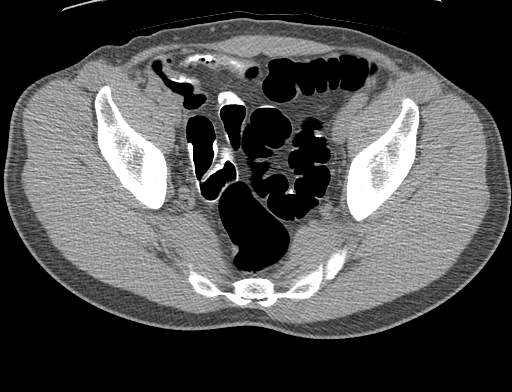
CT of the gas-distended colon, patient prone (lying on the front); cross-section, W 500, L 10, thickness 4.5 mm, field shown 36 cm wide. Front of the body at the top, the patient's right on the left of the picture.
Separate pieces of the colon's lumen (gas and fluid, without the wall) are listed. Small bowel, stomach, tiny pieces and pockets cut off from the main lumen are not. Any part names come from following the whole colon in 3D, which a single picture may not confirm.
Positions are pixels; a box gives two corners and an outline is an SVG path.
Height: about 11 cm below the top of the iliac crests. Colon lumen: 4 pieces.
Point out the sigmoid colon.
Near the midline, x1=244 y1=108 x2=290 y2=156, 2.2 cm wide, no fluid; on the patient's left, outline M308 128L313 137L324 139L327 158L324 161L311 159L310 163L316 168H326L328 181L320 196L311 194L317 203L309 207L302 216L298 217L294 213L292 218H283L269 207L271 191L269 189L261 194L259 184L269 177L281 176L287 184L283 195L297 194L296 181L305 175L295 172L296 167L291 166L290 157L301 148L295 141Z, 1.6 cm wide, gas only; on the patient's left, outline M345 56L358 63H366L362 81L353 88L342 86V76L338 78L335 86L330 85L327 77L324 88L320 90L314 84L312 92L306 93L296 75L292 77L294 94L287 100H274L265 92L263 85L271 72L270 63L275 60H288L296 65H308L320 59L326 64L330 60H336L341 65V58Z, 1.9 cm wide, no fluid.
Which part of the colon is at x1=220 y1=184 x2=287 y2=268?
Upper rectum or lowest sigmoid colon, 3.2 cm wide, gas only.